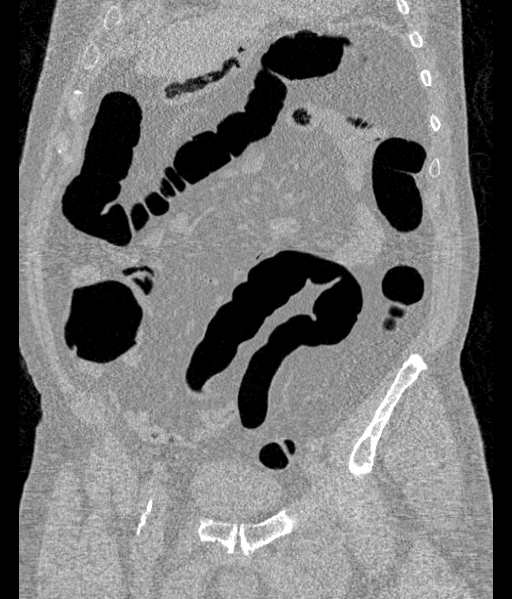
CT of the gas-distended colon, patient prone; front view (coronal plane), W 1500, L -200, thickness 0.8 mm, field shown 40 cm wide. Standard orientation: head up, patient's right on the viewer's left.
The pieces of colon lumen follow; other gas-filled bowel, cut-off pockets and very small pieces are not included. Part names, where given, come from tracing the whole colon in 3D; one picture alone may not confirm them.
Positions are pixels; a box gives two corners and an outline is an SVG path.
11 separate pieces of colon lumen.
Transverse colon running into the hepatic flexure, on the patient's right, at outline M114 92L133 97L141 111L138 139L131 147L126 174L117 181L118 194L99 213L107 214L115 205L122 208L130 232L125 245L76 227L64 214L62 203L67 186L81 173L102 99Z: 3.6 cm wide, no fluid. Cecum, on the patient's right, at x1=65 y1=281 x2=141 y2=361: 5.3 cm wide, a trace of fluid. Cecum, on the patient's right, at outline M85 266L89 267L86 269L88 271L98 272L96 274L91 275L89 277L90 281L87 283L73 282L71 274L74 271L81 269Z: 1.2 cm wide, filled with fluid, untagged (70 HU). Transverse colon, on the patient's right, at x1=131 y1=204 x2=147 y2=229: 1.2 cm wide, filled with gas. Transverse colon, on the patient's right, at x1=146 y1=192 x2=168 y2=214: 1.3 cm wide, no fluid. Transverse colon, on the patient's right, at x1=161 y1=179 x2=174 y2=196: 0.8 cm wide, filled with gas. Splenic flexure running into the transverse colon, across the midline, at outline M303 32L348 41L341 46L336 69L323 75L290 79L267 68L285 86L282 105L269 132L250 140L239 155L230 152L226 163L193 183L180 175L184 186L178 189L166 175V169L177 172L174 161L180 147L204 132L216 134L227 117L244 113L256 87L254 81L263 70V55L277 40L293 39Z: 3.4 cm wide, gas-filled, no fluid. Sigmoid colon, across the midline, at outline M283 251L309 254L342 266L359 286L361 306L349 332L338 342L301 343L281 359L266 391L264 418L255 427H247L242 423L238 396L252 356L290 318L308 315L315 322V301L338 283L341 275L323 283H315L308 276L299 290L264 317L252 337L237 344L227 366L213 373L199 389L190 386L187 371L208 325L218 310L232 301L234 290L248 281L253 267Z: 3.6 cm wide, gas-filled, no fluid. Sigmoid colon, near the midline, at x1=260 y1=443 x2=287 y2=468: 1.7 cm wide, filled with gas. Descending colon, on the patient's left, at x1=372 y1=138 x2=425 y2=230: 3.3 cm wide, gas only. Descending colon, on the patient's left, at x1=382 y1=266 x2=423 y2=304: 2.7 cm wide, gas-filled, no fluid.